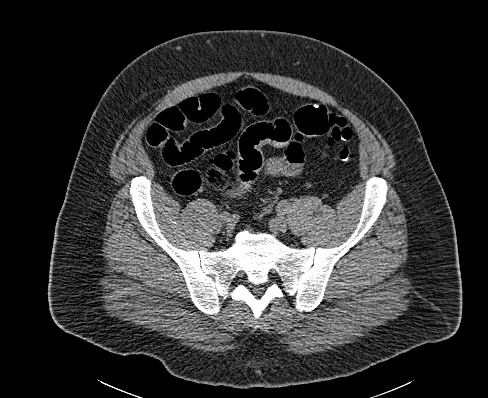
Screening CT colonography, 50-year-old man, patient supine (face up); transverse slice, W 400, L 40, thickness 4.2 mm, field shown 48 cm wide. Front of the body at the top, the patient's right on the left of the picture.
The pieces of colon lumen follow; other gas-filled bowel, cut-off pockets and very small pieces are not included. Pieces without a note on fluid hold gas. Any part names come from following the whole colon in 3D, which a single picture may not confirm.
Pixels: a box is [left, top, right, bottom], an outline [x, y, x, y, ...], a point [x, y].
Height: about 6 cm below the top of the iliac crests. The open lumen of the colon shows in 5 places.
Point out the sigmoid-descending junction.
On the patient's left, [332, 128, 339, 138], 0.7 cm wide; on the patient's left, [337, 118, 345, 125], 0.7 cm wide; on the patient's left, [343, 128, 351, 138], 0.8 cm wide.
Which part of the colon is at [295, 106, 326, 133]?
Sigmoid colon, 2.4 cm wide.
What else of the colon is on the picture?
Sigmoid colon, on the patient's right, [216, 155, 230, 167], 1.0 cm wide.